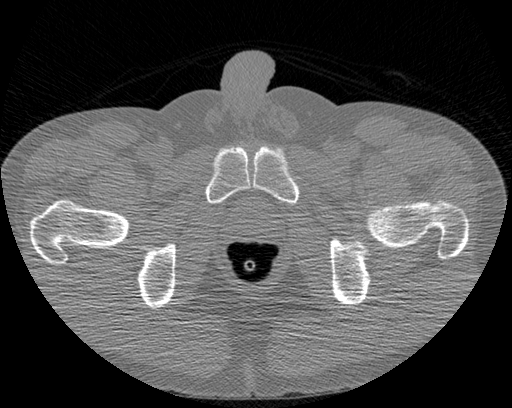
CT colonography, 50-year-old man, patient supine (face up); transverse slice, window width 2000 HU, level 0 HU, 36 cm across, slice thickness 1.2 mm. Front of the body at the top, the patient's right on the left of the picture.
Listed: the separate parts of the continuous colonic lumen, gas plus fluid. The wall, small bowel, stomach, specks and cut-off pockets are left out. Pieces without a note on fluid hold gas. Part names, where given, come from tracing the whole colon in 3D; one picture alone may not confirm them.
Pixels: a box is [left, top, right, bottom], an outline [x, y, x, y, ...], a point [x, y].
The slice lies about 18 cm below the iliac crests. One piece of colon lumen.
1. Rectum, near the midline: outline [234, 243, 242, 243, 244, 245, 255, 244, 259, 246, 267, 244, 273, 245, 277, 249, 276, 254, 269, 260, 269, 270, 264, 274, 265, 275, 260, 277, 263, 278, 248, 280, 239, 277, 242, 275, 236, 272, 232, 260, 236, 259, 229, 258, 230, 256, 228, 254, 228, 251, 231, 250, 228, 249, 229, 246]; 2.4 cm wide; gas-filled; some tagged residue lies along the wall.